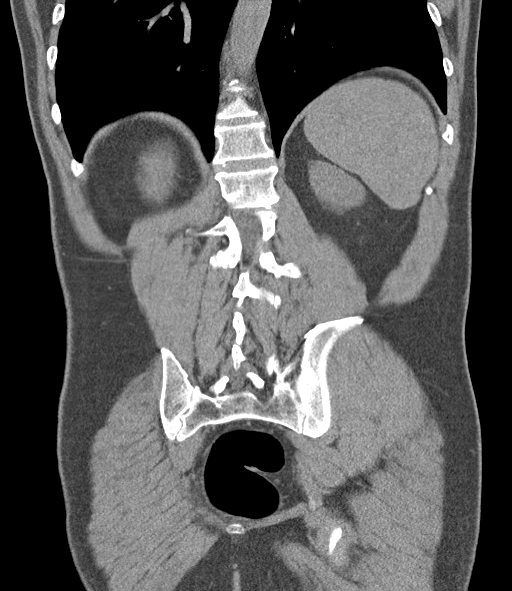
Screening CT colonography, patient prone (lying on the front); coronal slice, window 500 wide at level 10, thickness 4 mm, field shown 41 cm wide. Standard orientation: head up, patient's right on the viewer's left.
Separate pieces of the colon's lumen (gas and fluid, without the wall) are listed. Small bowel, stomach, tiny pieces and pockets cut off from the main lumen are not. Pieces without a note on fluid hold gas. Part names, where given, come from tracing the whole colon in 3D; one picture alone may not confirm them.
Boxes give (left top right bottom), outlines (x y x y ...) and points (x y), in pixels.
The open lumen of the colon shows in one place.
Rectum near the sigmoid colon, near the midline, at (206 432 282 516): 3.6 cm wide.